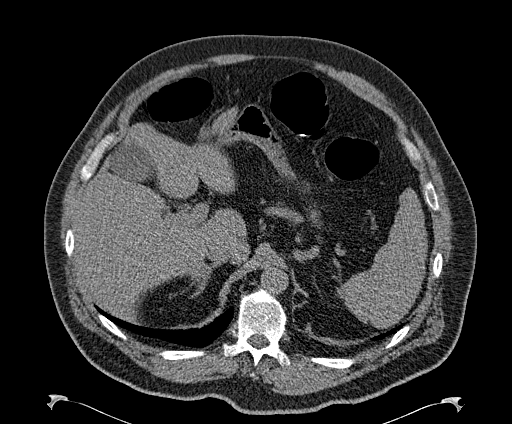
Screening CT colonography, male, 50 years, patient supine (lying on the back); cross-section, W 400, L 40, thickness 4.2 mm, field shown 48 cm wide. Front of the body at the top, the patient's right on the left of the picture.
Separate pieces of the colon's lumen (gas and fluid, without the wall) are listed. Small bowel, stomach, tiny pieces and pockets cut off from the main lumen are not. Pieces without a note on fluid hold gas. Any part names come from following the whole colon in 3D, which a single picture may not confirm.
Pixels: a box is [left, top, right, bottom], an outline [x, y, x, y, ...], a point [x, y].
Height: about 18 cm above the top of the iliac crests. 3 separate pieces of colon lumen.
Transverse colon, on the patient's right, at [148, 80, 211, 119]: 3.3 cm wide. Left colic (splenic) flexure running into the transverse colon, on the patient's left, at [272, 74, 326, 133]: 4.2 cm wide. Descending colon near the left colic (splenic) flexure, on the patient's left, at [326, 138, 376, 178]: 3.2 cm wide.
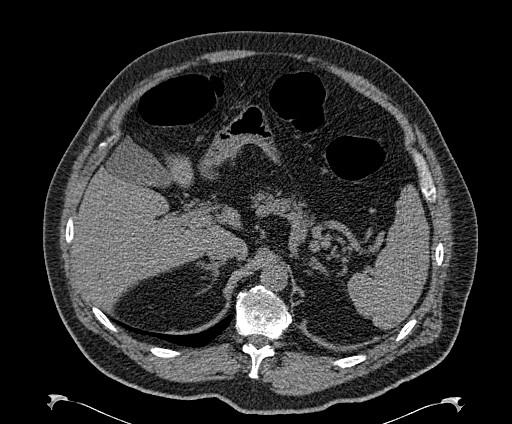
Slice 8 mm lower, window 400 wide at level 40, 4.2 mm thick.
4 separate pieces of colon lumen.
Transverse colon, on the patient's right, at [140, 76, 212, 123]: 4.1 cm wide. Transverse colon near the left colic (splenic) flexure, on the patient's left, at [270, 73, 323, 116]: 3.7 cm wide. Left colic (splenic) flexure running into the transverse colon, on the patient's left, at outline [319, 109, 321, 114, 320, 119, 317, 124, 312, 128, 302, 128, 295, 123, 297, 120, 304, 118]: 1.3 cm wide. Descending colon near the left colic (splenic) flexure, on the patient's left, at [328, 137, 383, 178]: 3.8 cm wide.
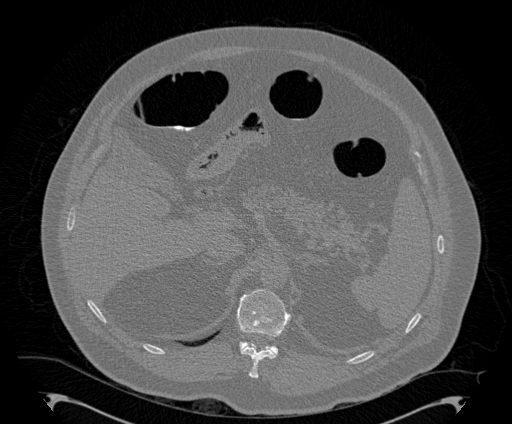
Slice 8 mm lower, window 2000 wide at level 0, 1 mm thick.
Colon lumen: 3 pieces.
Transverse colon, on the patient's right, at [141, 71, 227, 130]: 4.5 cm wide, a little fluid, tagged bright, near 700 HU, up to 6 mm deep, fluid at [170, 125, 192, 130]. Transverse colon, on the patient's left, at [270, 70, 321, 117]: 3.9 cm wide. Descending colon near the left colic (splenic) flexure, on the patient's left, at [334, 138, 384, 176]: 3.0 cm wide.